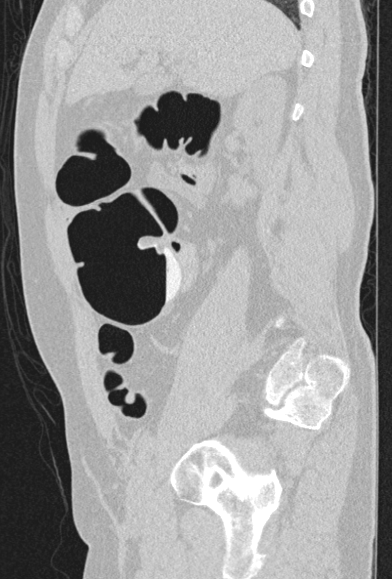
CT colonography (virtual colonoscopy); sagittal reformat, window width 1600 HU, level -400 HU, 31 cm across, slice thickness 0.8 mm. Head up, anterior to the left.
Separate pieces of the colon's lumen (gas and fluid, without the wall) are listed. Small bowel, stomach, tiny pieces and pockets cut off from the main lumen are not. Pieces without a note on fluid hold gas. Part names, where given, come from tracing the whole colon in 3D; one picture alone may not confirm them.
Positions are pixels; a box gives two corners and an outline is an SVG path.
Position: supine (lying on the back), as the fluid layers on the back side.
The plane lies 6 cm right of the midline. 6 separate pieces of colon lumen.
Transverse colon at outline M91 130L102 135L128 165L130 173L122 186L109 194L73 205L61 199L56 180L59 171L72 156L96 159V153L80 151L78 145L80 136Z: 3.5 cm wide. Cecum at x1=68 y1=193 x2=181 y2=324: 5.8 cm wide, about 5% fluid, contrast-tagged, about 310 HU, up to 14 mm deep, fluid at x1=164 y1=251 x2=181 y2=304. Sigmoid colon at x1=99 y1=324 x2=132 y2=363: 1.9 cm wide. Sigmoid colon at outline M108 372L115 373L121 378V382L112 389L121 390L125 388L127 390L123 398V401L126 404H133L137 395L142 399L145 405V409L140 416L126 415L123 412L122 405L113 404L109 400V395L112 390L106 388L104 381Z: 1.1 cm wide. Hepatic flexure at x1=136 y1=91 x2=219 y2=154: 3.1 cm wide. Ascending colon near the cecum at outline M144 189L157 190L163 194L174 206L177 218L175 227L171 232L168 231L155 208L147 199L143 192Z: 1.4 cm wide.